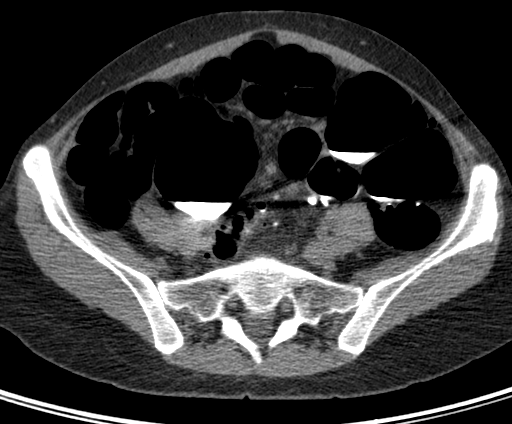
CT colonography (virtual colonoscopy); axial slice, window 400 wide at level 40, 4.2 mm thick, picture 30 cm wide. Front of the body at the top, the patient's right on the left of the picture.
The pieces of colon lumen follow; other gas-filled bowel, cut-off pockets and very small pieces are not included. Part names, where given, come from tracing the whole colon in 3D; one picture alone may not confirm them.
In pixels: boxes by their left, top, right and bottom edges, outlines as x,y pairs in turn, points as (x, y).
Patient supine (face up): fluid settles along the back wall.
The slice lies about 4 cm below the top of the iliac crests. The open lumen of the colon shows in 6 places.
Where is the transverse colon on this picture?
On the patient's left, outline (369,73,384,77,408,97,403,117,417,104,425,121,421,127,386,141,366,159,351,162,330,152,326,133,343,87), 3.8 cm wide, 5% of it is fluid, tagged (880 HU), up to 9 mm deep, fluid at (l=330, t=148, r=374, b=162); on the patient's left, (l=365, t=131, r=454, b=200), 3.3 cm wide, under 5% fluid, contrast-tagged, about 460 HU, up to 4 mm deep, fluid at (l=372, t=195, r=391, b=200).
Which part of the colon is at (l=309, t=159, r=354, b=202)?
Sigmoid colon, 1.5 cm wide, fluid fills about 10%, contrast-tagged, about 350 HU, up to 8 mm deep, fluid at (l=314, t=189, r=332, b=202).
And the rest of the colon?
Ascending colon, on the patient's right, (l=156, t=99, r=255, b=218), 5.2 cm wide, fluid fills about 10%, contrast-tagged, about 1770 HU, up to 15 mm deep, fluid at (l=173, t=193, r=232, b=218).
Sigmoid colon, near the midline, (l=215, t=235, r=233, b=256), 0.6 cm wide, gas only.
Sigmoid-descending junction, on the patient's left, (l=376, t=202, r=437, b=246), 2.2 cm wide, gas-filled, no fluid.